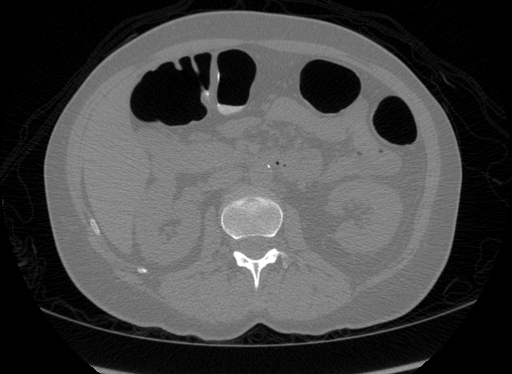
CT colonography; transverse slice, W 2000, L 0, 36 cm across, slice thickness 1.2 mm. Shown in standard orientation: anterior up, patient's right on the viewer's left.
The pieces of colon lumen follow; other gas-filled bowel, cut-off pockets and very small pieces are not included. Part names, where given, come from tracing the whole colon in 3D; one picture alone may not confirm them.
In pixels: boxes by their left, top, right and bottom edges, outlines as x,y pairs in turn, points as (x, y).
Patient supine (lying on the back): fluid settles along the back wall.
The slice lies about 7 cm above the iliac crests. Colon lumen: 4 pieces.
1. Right colic (hepatic) flexure running into the ascending colon, on the patient's right: (l=131, t=53, r=210, b=124); 3.7 cm wide; no fluid.
2. Right colic (hepatic) flexure, near the midline: (l=217, t=50, r=255, b=113); 2.4 cm wide; about 10% fluid, contrast-tagged, about 310 HU, up to 9 mm deep, fluid at (l=217, t=101, r=244, b=113).
3. Transverse colon, on the patient's left: (l=300, t=60, r=359, b=112); 3.4 cm wide; filled with gas.
4. Descending colon, on the patient's left: (l=374, t=96, r=415, b=144); 2.7 cm wide; no fluid.
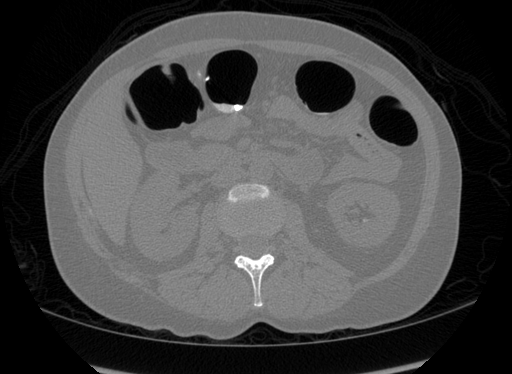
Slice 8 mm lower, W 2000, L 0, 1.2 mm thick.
Colon lumen: 4 pieces.
1. Ascending colon near the right colic (hepatic) flexure, on the patient's right: (l=130, t=64, r=202, b=129); 3.2 cm wide; filled with gas.
2. Transverse colon near the right colic (hepatic) flexure, near the midline: (l=206, t=51, r=256, b=111); 3.1 cm wide; fluid fills about 10%, contrast-tagged, about 440 HU, up to 7 mm deep, fluid at (l=214, t=102, r=243, b=111).
3. Transverse colon, on the patient's left: (l=296, t=61, r=354, b=111); 3.4 cm wide; filled with gas.
4. Descending colon, on the patient's left: (l=370, t=96, r=416, b=145); 2.4 cm wide; filled with gas.
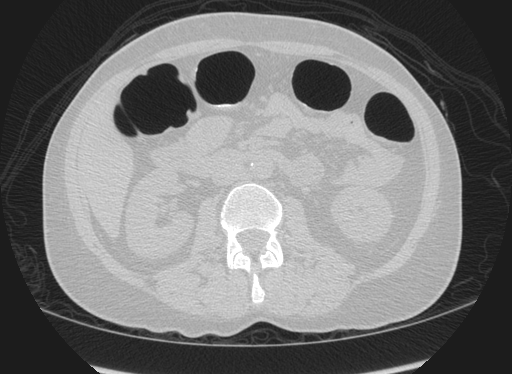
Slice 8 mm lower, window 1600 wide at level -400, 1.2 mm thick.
Colon lumen: 4 pieces.
1. Ascending colon near the cecum, on the patient's right: (l=115, t=64, r=195, b=135); 4.0 cm wide; gas only.
2. Transverse colon near the right colic (hepatic) flexure, near the midline: (l=196, t=52, r=254, b=108); 3.7 cm wide; 5% of it is fluid, about 110 HU, up to 5 mm deep, fluid at (l=213, t=102, r=238, b=108).
3. Transverse colon, on the patient's left: (l=293, t=60, r=350, b=110); 3.2 cm wide; gas-filled, no fluid.
4. Descending colon, on the patient's left: (l=365, t=93, r=413, b=140); 2.8 cm wide; no fluid.